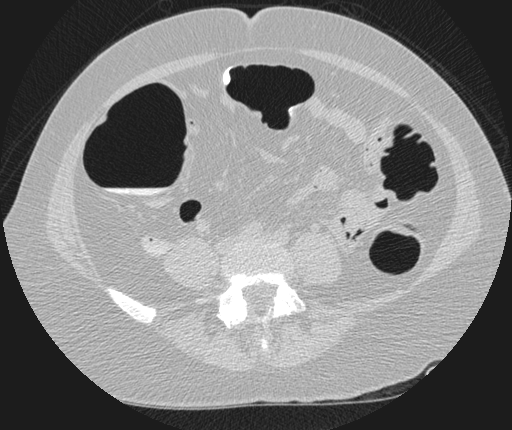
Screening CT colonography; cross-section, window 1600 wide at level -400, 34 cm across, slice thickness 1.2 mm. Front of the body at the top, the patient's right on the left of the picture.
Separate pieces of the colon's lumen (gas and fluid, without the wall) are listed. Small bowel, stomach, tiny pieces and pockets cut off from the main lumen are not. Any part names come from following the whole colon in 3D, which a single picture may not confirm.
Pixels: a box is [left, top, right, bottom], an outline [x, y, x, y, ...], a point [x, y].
Patient supine (lying on the back): fluid settles along the back wall.
The slice lies at the iliac crests. The open lumen of the colon shows in 4 places.
1. Cecum near the ascending colon, on the patient's right: [83, 83, 185, 194]; 5.9 cm wide; about 5% fluid, tagged bright, near 290 HU, up to 5 mm deep, fluid at [104, 187, 167, 194].
2. Transverse colon, near the midline: outline [252, 65, 298, 69, 307, 73, 313, 82, 311, 94, 287, 108, 288, 122, 283, 128, 270, 127, 266, 121, 262, 121, 260, 110, 233, 98, 227, 91, 231, 81, 230, 71]; 3.2 cm wide; gas, with bright residue at its wall.
3. Junction of the sigmoid and descending colon, on the patient's left: [370, 231, 419, 273]; 2.6 cm wide; no fluid.
4. Transverse colon, on the patient's left: outline [399, 126, 411, 129, 402, 139, 417, 134, 420, 136, 415, 142, 424, 142, 429, 146, 434, 159, 428, 166, 434, 168, 437, 175, 429, 190, 419, 189, 405, 199, 400, 199, 394, 190, 384, 186, 387, 177, 381, 167, 382, 158, 390, 154, 386, 150, 394, 146, 394, 131]; 3.0 cm wide; gas-filled, no fluid.
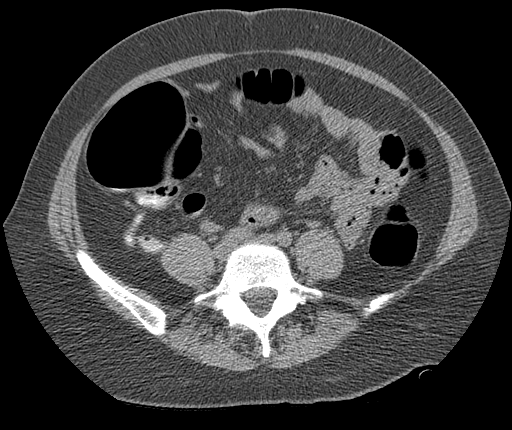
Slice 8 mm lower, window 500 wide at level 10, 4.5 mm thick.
Colon lumen: 5 pieces.
1. Cecum near the ascending colon, on the patient's right: outline [155, 83, 166, 84, 177, 93, 182, 105, 181, 120, 151, 154, 149, 182, 115, 191, 90, 170, 89, 147, 95, 130, 119, 101]; 4.1 cm wide; a little fluid, up to 3 mm deep, fluid at [111, 187, 127, 191].
2. Cecum, on the patient's right: [178, 131, 199, 174]; 1.3 cm wide; gas-filled, no fluid.
3. Transverse colon, near the midline: [244, 71, 269, 100]; 0.8 cm wide; no fluid.
4. Transverse colon, near the midline: [273, 71, 290, 101]; 1.2 cm wide; no fluid.
5. Junction of the sigmoid and descending colon, on the patient's left: [371, 227, 416, 263]; 2.3 cm wide; gas-filled, no fluid.
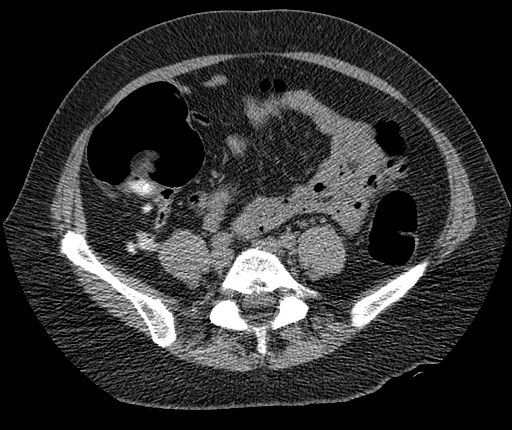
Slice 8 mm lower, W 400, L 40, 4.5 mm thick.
The open lumen of the colon shows in 2 places.
1. Cecum near the ascending colon, on the patient's right: outline [156, 83, 168, 85, 162, 90, 180, 110, 185, 107, 183, 123, 201, 144, 199, 167, 182, 184, 165, 184, 153, 178, 164, 168, 163, 150, 143, 147, 128, 155, 123, 173, 115, 181, 98, 176, 88, 154, 95, 129, 124, 99]; 4.0 cm wide; no fluid.
2. Junction of the sigmoid and descending colon, on the patient's left: [370, 194, 415, 262]; 2.2 cm wide; gas-filled, no fluid.